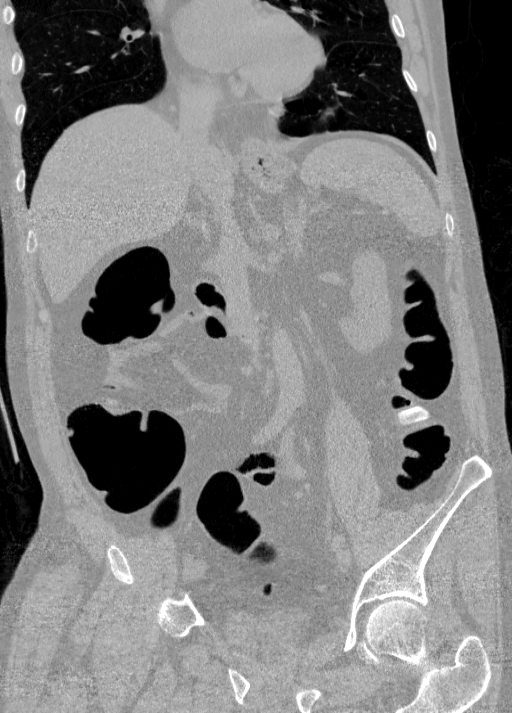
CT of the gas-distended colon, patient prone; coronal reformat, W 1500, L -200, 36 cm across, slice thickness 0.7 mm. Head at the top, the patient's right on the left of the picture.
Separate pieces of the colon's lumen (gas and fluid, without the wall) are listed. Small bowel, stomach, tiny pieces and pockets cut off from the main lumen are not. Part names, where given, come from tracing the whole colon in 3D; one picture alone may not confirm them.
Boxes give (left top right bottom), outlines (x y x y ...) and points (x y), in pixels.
The open lumen of the colon shows in 7 places.
| Part | Side | Place | Width | Content |
| --- | --- | --- | --- | --- |
| cecum-ascending junction | on the patient's right | (68 404 184 513) | 5.0 cm | gas-filled, no fluid |
| transverse colon running into the right colic (hepatic) flexure | on the patient's right | (82 247 173 343) | 4.0 cm | no fluid |
| cecum | on the patient's right | outline (174 490 178 490 179 493 176 503 177 509 174 518 166 525 157 525 153 521 154 514 156 513 156 510 160 503 163 500 165 500 168 497 168 495 171 494) | 1.4 cm | gas only |
| sigmoid colon | near the midline | outline (222 472 233 475 239 485 242 499 235 512 241 514 244 511 259 527 256 537 241 551 215 538 197 513 204 487 210 478) | 2.7 cm | gas-filled, no fluid |
| descending colon near the sigmoid colon | on the patient's left | outline (396 396 399 396 404 401 409 401 408 404 403 402 402 406 400 407 401 408 406 409 420 407 427 412 427 416 421 420 418 420 417 422 410 422 406 424 402 423 399 417 399 411 397 409 399 409 400 407 395 407 393 404 393 399) | 1.1 cm | fluid fills about 75%, contrast-tagged, about 450 HU, fluid at (397 408 427 423) |
| junction of the sigmoid and descending colon | on the patient's left | outline (432 426 442 427 442 434 448 437 448 449 443 453 444 459 426 479 416 483 412 488 404 488 398 483 398 477 412 477 403 468 406 457 417 459 421 455 417 450 408 445 407 447 404 440 408 435) | 2.1 cm | gas only |
| descending colon near the left colic (splenic) flexure | on the patient's left | outline (412 271 430 289 433 308 448 338 452 364 448 383 434 398 422 398 407 389 400 376 400 370 410 371 415 366 405 357 407 347 412 343 429 343 436 338 428 333 411 336 406 329 405 315 423 301 407 302 405 299 406 289 416 280 410 277) | 2.6 cm | gas only |